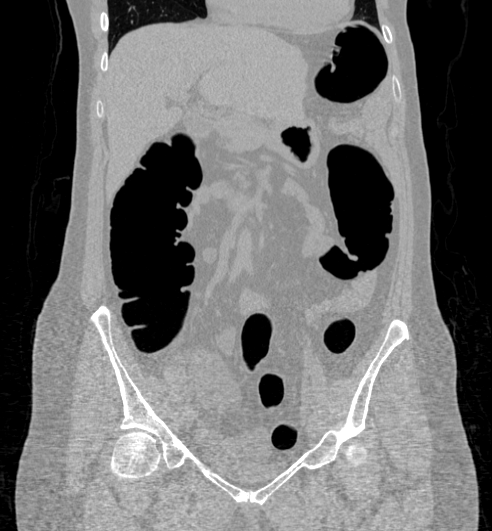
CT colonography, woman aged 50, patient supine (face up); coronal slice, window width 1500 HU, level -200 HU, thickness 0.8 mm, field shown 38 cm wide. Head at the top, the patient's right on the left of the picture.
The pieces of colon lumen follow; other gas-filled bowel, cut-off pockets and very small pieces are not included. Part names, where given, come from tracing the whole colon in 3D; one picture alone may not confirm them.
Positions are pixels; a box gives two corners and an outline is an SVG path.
8 separate pieces of colon lumen.
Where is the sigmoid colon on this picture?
Near the midline, x1=242 y1=314 x2=270 y2=368, 2.2 cm wide, gas only; near the midline, x1=259 y1=374 x2=282 y2=406, 1.8 cm wide, gas only; on the patient's left, x1=272 y1=426 x2=296 y2=448, 1.7 cm wide, gas only.
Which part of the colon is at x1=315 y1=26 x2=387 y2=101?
Splenic flexure running into the transverse colon, 3.9 cm wide, gas-filled, no fluid.
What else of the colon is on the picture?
Ascending colon near the cecum, on the patient's right, x1=110 y1=134 x2=201 y2=352, 5.2 cm wide, gas-filled, no fluid.
Cecum, on the patient's right, outline M221 337H228L233 345V352L226 359L235 378V394L240 398L234 412L227 415H216L199 408L189 395L166 379L160 368L176 353L193 346L212 348Z, 4.1 cm wide, filled with fluid, not tagged, about 30 HU.
Transverse colon, on the patient's left, x1=320 y1=145 x2=393 y2=278, 4.7 cm wide, no fluid.
Sigmoid-descending junction, on the patient's left, x1=324 y1=319 x2=354 y2=352, 2.1 cm wide, gas only.